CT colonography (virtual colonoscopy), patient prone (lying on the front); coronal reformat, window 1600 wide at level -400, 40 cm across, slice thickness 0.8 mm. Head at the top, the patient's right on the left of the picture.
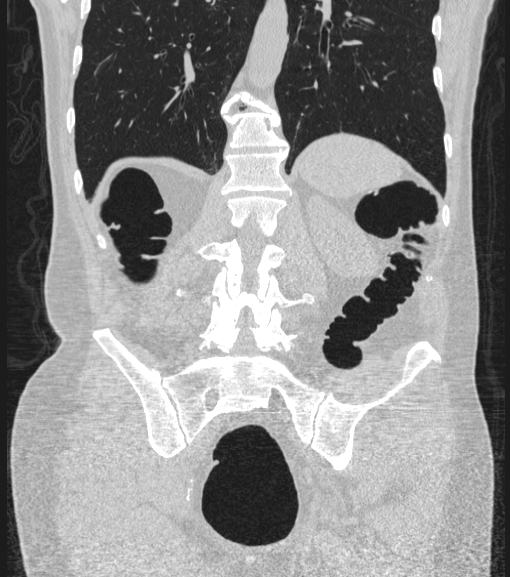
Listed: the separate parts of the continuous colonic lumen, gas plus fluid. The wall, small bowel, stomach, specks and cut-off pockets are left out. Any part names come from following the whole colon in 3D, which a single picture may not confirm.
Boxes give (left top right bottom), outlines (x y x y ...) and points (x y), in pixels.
The open lumen of the colon shows in 5 places.
| Part | Side | Place | Width | Content |
| --- | --- | --- | --- | --- |
| hepatic flexure running into the ascending colon | on the patient's right | outline (128 168 141 170 152 179 162 200 162 206 152 212 165 212 171 222 166 236 148 238 165 242 161 252 139 254 141 259 156 260 153 274 145 281 134 281 124 272 122 255 110 233 119 230 121 224 114 221 107 224 101 216 112 181) | 3.7 cm | filled with gas |
| rectum | near the midline | (202 425 297 544) | 7.1 cm | filled with gas |
| descending colon near the sigmoid colon | on the patient's left | outline (396 253 420 263 420 266 414 265 419 275 411 281 411 294 404 295 404 300 395 304 396 312 384 317 365 338 351 341 360 351 357 364 345 368 334 365 323 351 325 339 330 338 327 330 335 318 346 318 343 306 349 299 359 296 370 301 365 294 366 288 372 280 386 281 383 274 387 267 392 271 397 269 391 262 391 256) | 2.5 cm | filled with gas |
| descending colon | on the patient's left | (355 181 436 237) | 3.4 cm | filled with gas |
| descending colon | on the patient's left | (403 235 423 242) | 0.5 cm | gas only |